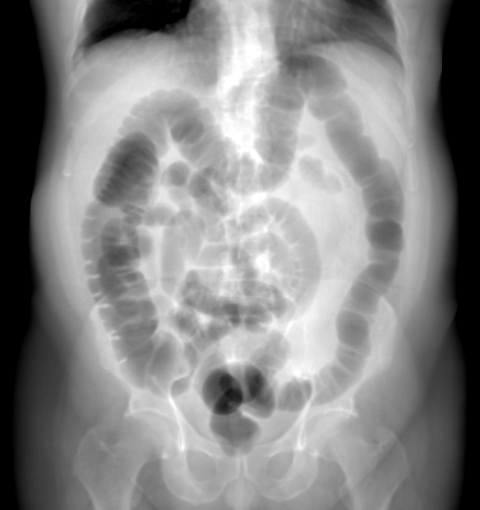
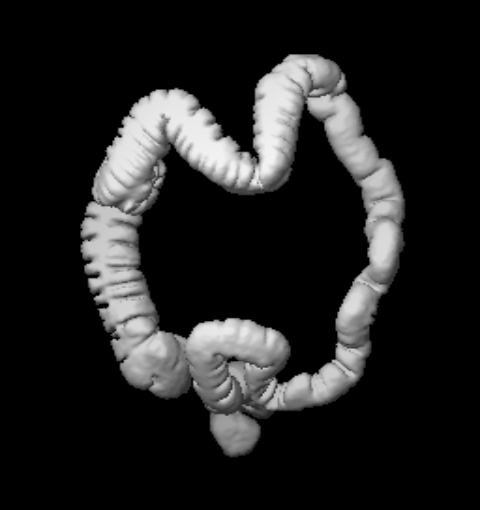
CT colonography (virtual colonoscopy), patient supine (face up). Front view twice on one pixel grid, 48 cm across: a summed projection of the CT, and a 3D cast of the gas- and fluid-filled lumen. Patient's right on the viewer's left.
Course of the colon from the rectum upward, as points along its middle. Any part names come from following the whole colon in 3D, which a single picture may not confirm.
Pixels: a box is [left, top, right, bottom], an outline [x, y, x, y, ...], a point [x, y].
Rectum: [233, 449] to [229, 423] to [252, 406] to [265, 407].
Rectosigmoid region: [265, 407] to [252, 384] to [228, 387].
Sigmoid colon: [228, 387] to [221, 395] to [211, 387] to [208, 362] to [213, 338] to [250, 342] to [274, 357] to [257, 376] to [269, 397] to [300, 397] to [337, 385] to [353, 354] to [356, 338].
Junction of the sigmoid and descending colon: [356, 338] to [352, 316] to [369, 290] to [381, 278].
Descending colon: [381, 278] to [387, 244] to [385, 229] to [385, 194] to [365, 162] to [346, 129] to [326, 98] to [325, 89].
Splenic flexure: [325, 89] to [303, 72] to [286, 89].
Transverse colon: [286, 89] to [275, 121] to [276, 158] to [248, 178] to [216, 159] to [192, 130] to [161, 116] to [137, 148] to [121, 183] to [116, 186].
Hepatic flexure: [116, 186] to [137, 162] to [132, 183].
Ascending colon: [132, 183] to [113, 215] to [114, 254] to [122, 290] to [129, 310].
Cecum-ascending junction: [129, 310] to [139, 345].
Cecum: [139, 345] to [169, 364] to [171, 368].
The colon measures 173 cm along its middle. Gas 2,130 mL, fluid 50 mL. The largest share of the fluid, 30 mL, is in the ascending colon. The lumen is widest in the cecum (4.2 cm). Above the iliac crests, the splenic flexure rises 20 cm and the hepatic flexure 12 cm.